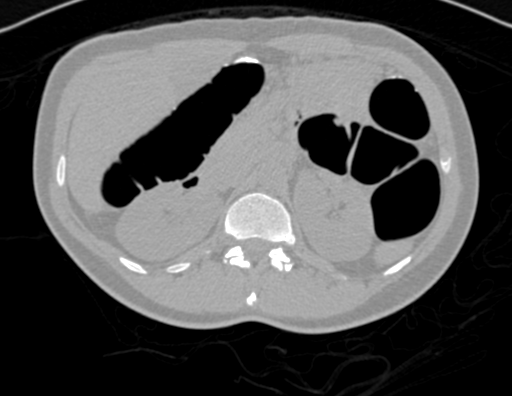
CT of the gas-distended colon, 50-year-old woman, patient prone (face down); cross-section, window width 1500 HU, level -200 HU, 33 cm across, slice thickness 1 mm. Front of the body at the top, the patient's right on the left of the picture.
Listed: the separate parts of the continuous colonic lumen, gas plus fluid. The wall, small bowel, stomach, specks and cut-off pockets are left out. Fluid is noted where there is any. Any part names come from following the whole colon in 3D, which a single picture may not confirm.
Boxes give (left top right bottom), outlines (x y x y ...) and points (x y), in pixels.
The slice lies about 10 cm above the iliac crests. Colon lumen: 5 pieces.
1. Transverse colon running into the right colic (hepatic) flexure, on the patient's right: outline (241 58 257 60 263 72 260 87 238 112 231 113 229 124 208 151 201 154 198 165 182 178 162 180 155 175 156 184 146 189 133 178 139 191 126 204 116 206 107 201 102 190 104 177 113 164 121 162 120 155 181 103 211 84 223 68 236 65); 3.6 cm wide; a little fluid, contrast-tagged, about 730 HU, up to 4 mm deep, fluid at (237 58 257 63).
2. Sigmoid colon, on the patient's left: outline (321 115 333 115 331 120 333 124 344 129 349 141 352 138 351 124 358 125 345 158 344 173 337 173 313 161 309 151 299 141 301 125 306 120); 2.6 cm wide.
3. Sigmoid colon, on the patient's left: outline (365 127 371 127 410 144 417 154 402 166 396 165 388 175 376 182 365 183 358 180 351 171); 2.7 cm wide.
4. Transverse colon, on the patient's left: (370 79 428 138); 3.1 cm wide.
5. Descending colon, on the patient's left: (371 160 439 239); 3.8 cm wide.